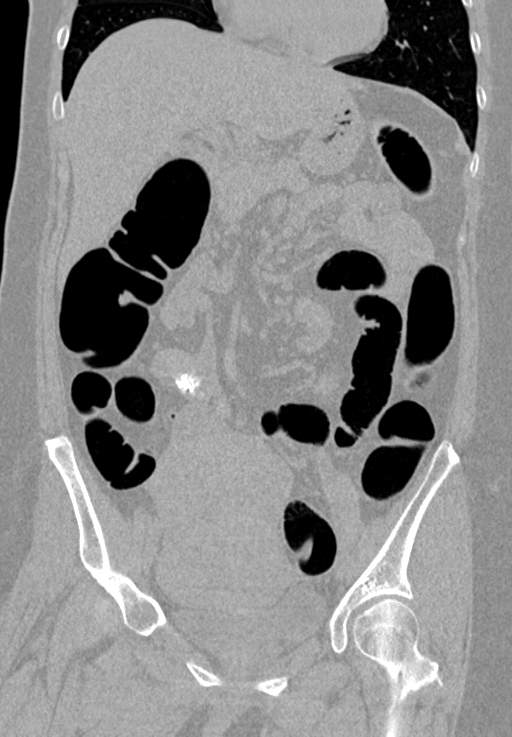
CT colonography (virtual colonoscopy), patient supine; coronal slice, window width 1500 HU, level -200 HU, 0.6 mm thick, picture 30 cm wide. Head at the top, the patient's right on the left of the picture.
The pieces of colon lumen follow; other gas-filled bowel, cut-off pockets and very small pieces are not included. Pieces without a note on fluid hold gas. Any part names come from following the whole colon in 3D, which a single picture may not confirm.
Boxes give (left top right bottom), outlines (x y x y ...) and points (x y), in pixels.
The open lumen of the colon shows in 8 places.
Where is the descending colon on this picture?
Descending colon running into the splenic flexure, on the patient's left, outline (384 128 388 128 389 132 398 128 406 132 408 137 413 138 420 146 429 167 429 179 425 189 412 190 392 170 383 153 385 142 379 141 378 138 383 135 381 131), 2.1 cm wide; on the patient's left, (405 266 453 363), 2.7 cm wide.
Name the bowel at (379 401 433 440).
Sigmoid-descending junction, 2.1 cm wide.
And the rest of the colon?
Ascending colon near the cecum, on the patient's right, outline (98 248 105 248 114 261 161 285 161 294 151 303 137 298 127 288 118 293 120 307 133 303 145 308 147 324 128 357 107 366 90 365 85 360 96 352 91 348 71 350 60 329 67 278 84 255), 3.6 cm wide.
Ascending colon near the hepatic flexure, on the patient's right, outline (175 160 198 165 207 180 209 198 198 239 181 264 172 268 157 254 150 255 165 272 161 279 125 261 109 243 118 231 128 234 122 226 123 218 130 210 137 211 137 198 155 173), 4.0 cm wide.
Sigmoid colon, on the patient's left, outline (296 502 300 505 304 504 325 521 334 536 335 552 331 564 317 574 303 571 301 567 301 564 305 564 310 559 314 545 313 536 310 534 297 548 293 548 286 537 285 512 291 506 297 513 294 508), 1.6 cm wide.
Sigmoid colon near the descending colon, on the patient's left, (362 446 422 497), 2.6 cm wide.
Transverse colon, on the patient's left, (377 203 409 221), 0.8 cm wide, filled with fluid, untagged (40 HU).